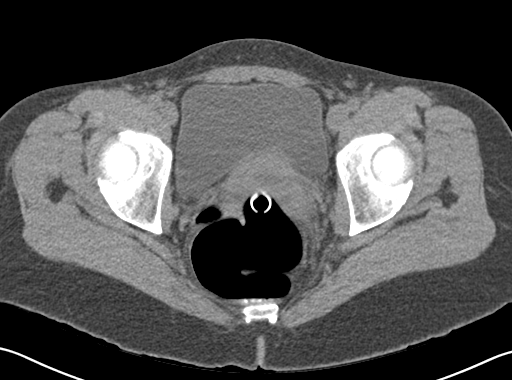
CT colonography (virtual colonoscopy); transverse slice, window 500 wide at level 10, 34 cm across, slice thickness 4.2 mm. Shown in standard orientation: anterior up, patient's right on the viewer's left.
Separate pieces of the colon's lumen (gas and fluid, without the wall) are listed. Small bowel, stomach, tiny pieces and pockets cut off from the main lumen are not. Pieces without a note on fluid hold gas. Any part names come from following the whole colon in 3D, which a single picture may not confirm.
Pixels: a box is [left, top, right, bottom], an outline [x, y, x, y, ...], a point [x, y].
Position: supine (face up), as the fluid layers on the posterior side.
Level: about 13 cm below the top of the iliac crests. One piece of colon lumen.
1. Rectum near the sigmoid colon, near the midline: outline [248, 202, 249, 211, 255, 215, 266, 215, 273, 202, 292, 227, 299, 245, 298, 257, 291, 266, 239, 267, 240, 278, 278, 276, 287, 282, 286, 290, 274, 300, 256, 302, 255, 318, 250, 321, 239, 305, 227, 302, 225, 295, 200, 280, 192, 255, 194, 243, 204, 230, 228, 221, 237, 221, 244, 228]; 3.5 cm wide; 10% of it is fluid, about 130 HU, fluid at [225, 296, 275, 321].